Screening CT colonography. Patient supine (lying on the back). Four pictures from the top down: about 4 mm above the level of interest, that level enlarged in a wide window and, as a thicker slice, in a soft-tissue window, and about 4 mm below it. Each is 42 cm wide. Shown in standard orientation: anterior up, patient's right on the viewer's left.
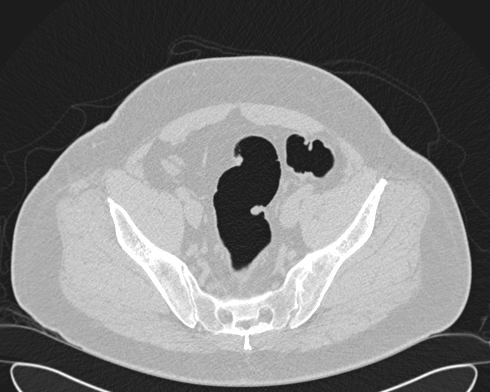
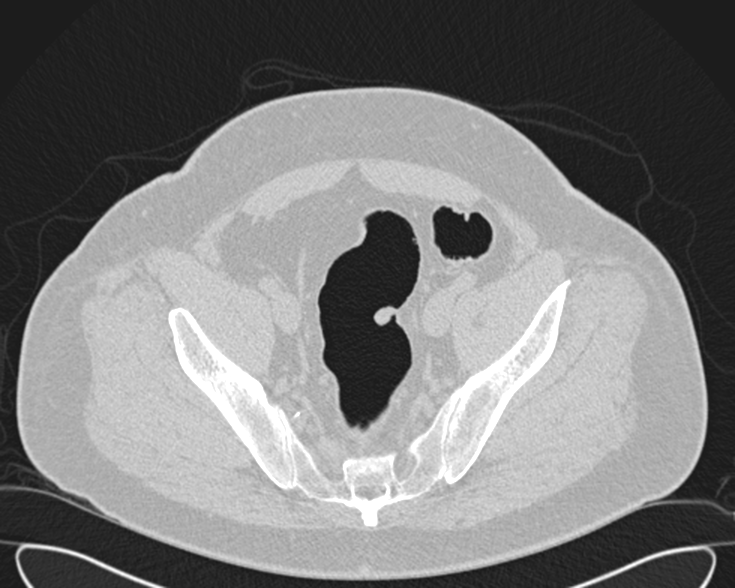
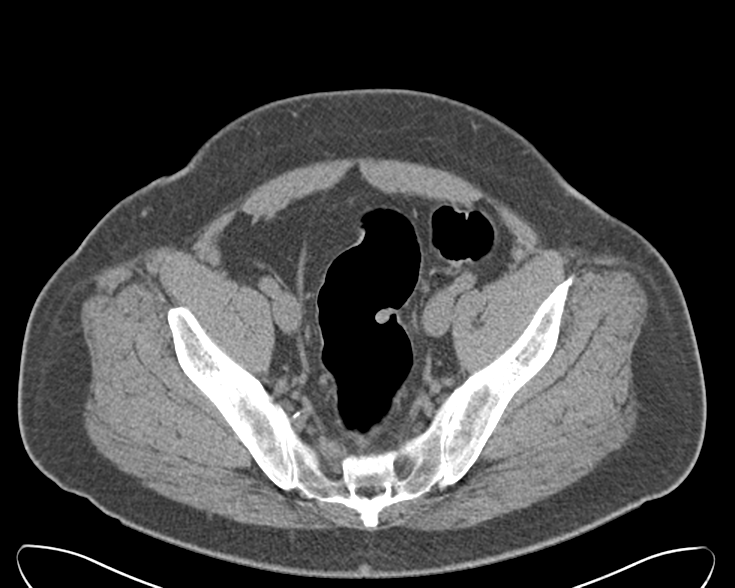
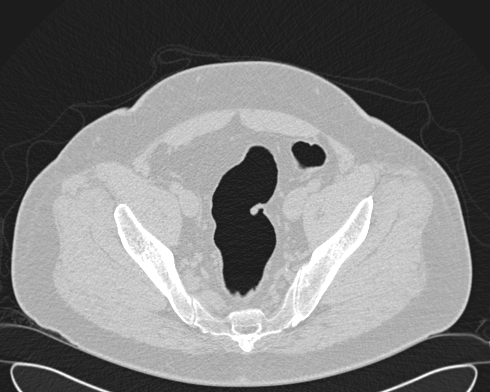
The slice lies about 9 cm below the iliac crests.
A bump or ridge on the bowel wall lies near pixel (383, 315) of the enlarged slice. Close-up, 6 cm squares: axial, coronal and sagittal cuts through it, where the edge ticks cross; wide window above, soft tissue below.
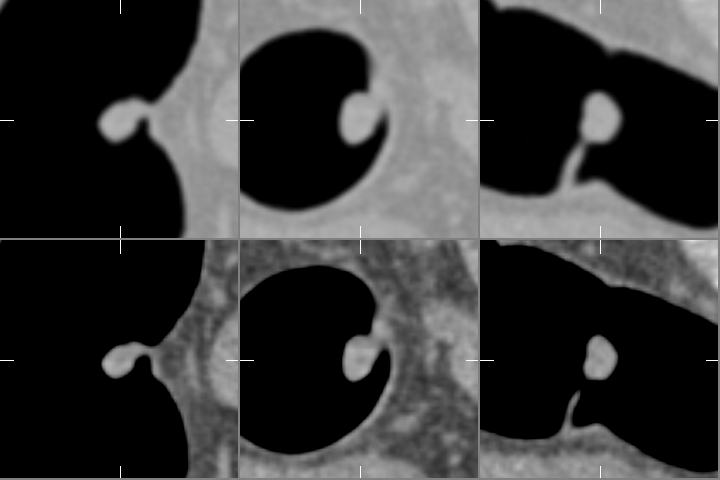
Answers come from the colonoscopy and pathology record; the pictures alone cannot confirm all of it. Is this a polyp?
A polyp; the trial's record marks one at this level. Recorded size 12 mm, rectum.
Pathology: tubulovillous adenoma with dysplasia.
Size from pathology. By the record this matches C-RADS (2023) C3.